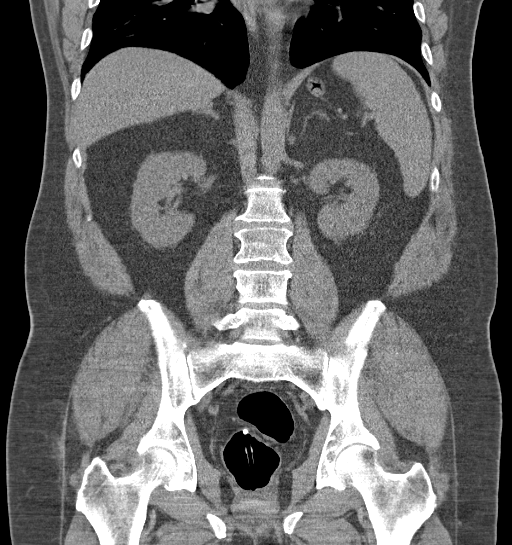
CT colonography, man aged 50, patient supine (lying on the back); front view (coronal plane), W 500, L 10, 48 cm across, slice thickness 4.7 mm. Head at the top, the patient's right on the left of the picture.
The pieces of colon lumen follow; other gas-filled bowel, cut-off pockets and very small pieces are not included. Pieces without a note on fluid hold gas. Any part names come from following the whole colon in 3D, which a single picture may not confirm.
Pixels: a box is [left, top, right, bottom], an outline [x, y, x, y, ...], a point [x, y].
Colon lumen: 3 pieces.
1. Rectum, near the midline: outline [238, 432, 242, 432, 242, 435, 245, 438, 243, 452, 248, 472, 252, 479, 252, 486, 249, 488, 244, 488, 238, 483, 236, 476, 233, 472, 231, 472, 225, 460, 225, 449]; 1.9 cm wide.
2. Upper rectum or lowest sigmoid colon, near the midline: outline [263, 392, 277, 397, 290, 415, 292, 429, 283, 441, 261, 431, 255, 424, 242, 418, 239, 414, 239, 405, 245, 397]; 3.2 cm wide.
3. Rectum, near the midline: outline [249, 435, 257, 442, 271, 449, 278, 457, 276, 466, 269, 473, 267, 482, 262, 486, 255, 484, 258, 483, 254, 481, 256, 477, 254, 458, 255, 447, 252, 446]; 2.1 cm wide.